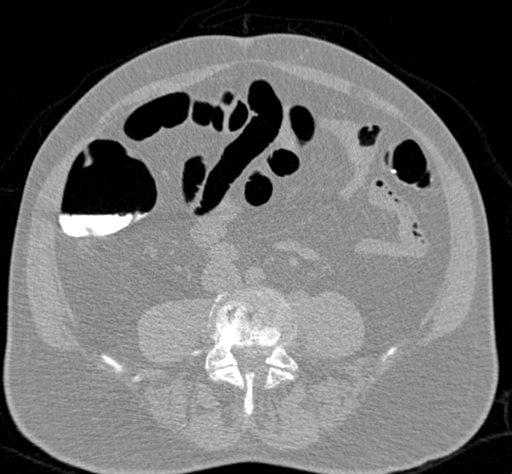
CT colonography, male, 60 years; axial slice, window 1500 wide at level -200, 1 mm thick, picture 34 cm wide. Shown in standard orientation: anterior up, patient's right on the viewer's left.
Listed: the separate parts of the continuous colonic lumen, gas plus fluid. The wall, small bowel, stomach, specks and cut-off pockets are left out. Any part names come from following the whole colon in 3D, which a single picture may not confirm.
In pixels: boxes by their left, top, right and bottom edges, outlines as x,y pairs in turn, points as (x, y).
The fluid lies against the back wall of the bowel, so the patient is supine (face up).
The slice lies at the iliac crests. 2 separate pieces of colon lumen.
1. Colonic loop, on the patient's right: (l=62, t=140, r=155, b=236); 4.6 cm wide; 20% of it is fluid, contrast-tagged, about 1380 HU, up to 18 mm deep, fluid at (l=62, t=210, r=147, b=236).
2. Colonic loop, on the patient's left: (l=393, t=140, r=428, b=186); 2.0 cm wide; no fluid.